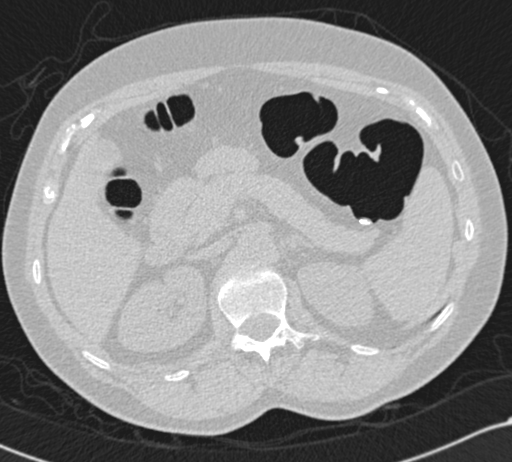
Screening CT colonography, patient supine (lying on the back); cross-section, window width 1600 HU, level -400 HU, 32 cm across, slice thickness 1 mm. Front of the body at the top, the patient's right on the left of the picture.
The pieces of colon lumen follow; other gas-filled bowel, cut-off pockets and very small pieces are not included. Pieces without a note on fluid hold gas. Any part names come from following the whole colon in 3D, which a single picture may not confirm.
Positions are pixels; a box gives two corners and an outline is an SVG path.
Height: about 10 cm above the iliac crests. The open lumen of the colon shows in 5 places.
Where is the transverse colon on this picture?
On the patient's right, outline M159 103L163 105L171 123L170 129L164 128L159 122L158 128L155 129L148 126L145 121L146 115L149 112H152L157 122H159L157 110V106Z, 0.7 cm wide; on the patient's right, x1=167 y1=95 x2=193 y2=125, 1.4 cm wide; near the midline, x1=260 y1=92 x2=336 y2=156, 2.7 cm wide; left colic (splenic) flexure running into the transverse colon, on the patient's left, outline M383 120L412 127L421 139L422 155L412 186L402 197L400 211L392 218L379 217L373 221L366 216L357 217L349 204H340L320 191L308 178L304 159L318 145L331 142L336 148L333 173L346 152L355 157L365 153L377 163L381 144L378 142L371 150L360 134L367 126Z, 3.5 cm wide.
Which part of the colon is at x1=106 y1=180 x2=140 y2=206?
Hepatic flexure, 1.6 cm wide.